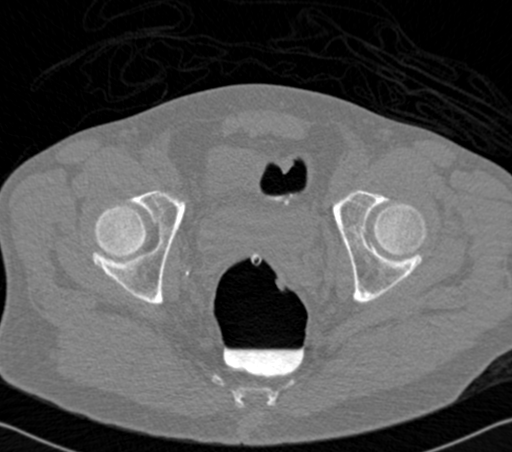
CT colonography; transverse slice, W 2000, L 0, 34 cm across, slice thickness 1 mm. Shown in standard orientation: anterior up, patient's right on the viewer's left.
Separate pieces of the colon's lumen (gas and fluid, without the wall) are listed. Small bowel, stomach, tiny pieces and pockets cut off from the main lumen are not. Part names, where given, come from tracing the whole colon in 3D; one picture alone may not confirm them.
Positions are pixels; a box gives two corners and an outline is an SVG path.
Patient supine (face up): fluid settles along the back wall.
The slice lies about 13 cm below the iliac crests. Colon lumen: 2 pieces.
Rectum, near the midline, at x1=215 y1=259 x2=306 y2=376: 5.3 cm wide, 25% of it is fluid, tagged bright, near 970 HU, up to 20 mm deep, fluid at x1=225 y1=346 x2=302 y2=376. Sigmoid colon, near the midline, at outline M295 161L301 162L305 168L303 186L298 190L281 192V196H287L278 200L267 198L266 196L268 193L261 186V181L267 168L273 165L285 175L295 165Z: 1.6 cm wide, 10% of it is fluid, contrast-tagged, about 250 HU, up to 5 mm deep, fluid at x1=266 y1=194 x2=285 y2=200.